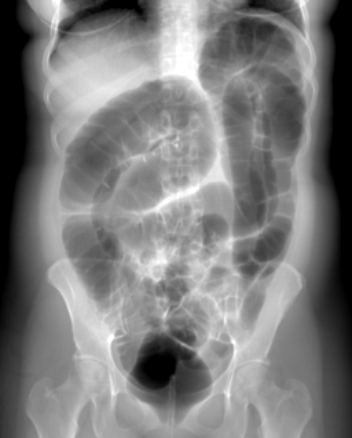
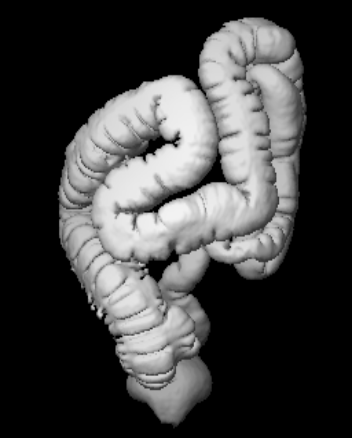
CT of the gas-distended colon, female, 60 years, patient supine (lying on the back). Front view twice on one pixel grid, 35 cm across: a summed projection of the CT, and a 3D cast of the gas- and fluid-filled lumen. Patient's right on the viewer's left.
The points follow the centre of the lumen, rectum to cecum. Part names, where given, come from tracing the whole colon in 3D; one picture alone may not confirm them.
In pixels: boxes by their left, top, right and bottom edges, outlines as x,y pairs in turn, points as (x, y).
Rectum: (178, 418) to (183, 384) to (163, 362) to (164, 345).
Upper rectum or lowest sigmoid colon: (164, 345) to (189, 331) to (185, 308).
Sigmoid colon: (185, 308) to (177, 280) to (195, 258) to (214, 225) to (216, 247) to (245, 249) to (272, 245) to (278, 217) to (281, 178) to (280, 140) to (281, 103) to (265, 73) to (241, 91) to (238, 126) to (243, 166) to (250, 204).
Sigmoid-descending junction: (250, 204) to (245, 242) to (259, 270) to (271, 255).
Descending colon: (271, 255) to (279, 217) to (271, 186) to (278, 150) to (278, 111) to (276, 73) to (276, 55).
Left colic (splenic) flexure: (276, 55) to (247, 40) to (222, 51).
Transverse colon: (222, 51) to (219, 82) to (238, 116) to (244, 154) to (257, 191) to (241, 218) to (204, 217) to (167, 230) to (131, 239) to (112, 210) to (141, 186) to (175, 168) to (198, 140) to (185, 106) to (179, 100).
Hepatic flexure: (179, 100) to (148, 111) to (115, 132).
Ascending colon: (115, 132) to (93, 162) to (83, 182) to (94, 215) to (84, 243) to (99, 269) to (123, 291) to (144, 324).
Cecum-ascending junction: (144, 324) to (157, 356).
Cecum: (157, 356) to (160, 351).
Centerline length 215 cm. Lumen volume: 2,860 mL gas, 370 mL fluid. Most fluid lies in the ascending colon (150 mL). Widest in the rectum, 5.8 cm. Above the top of the iliac crests, the splenic flexure rises 22 cm and the hepatic flexure 14 cm. The sigmoid colon loops up to 18 cm above the top of the iliac crests.